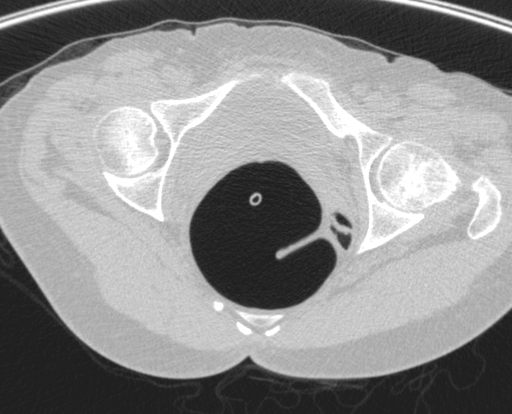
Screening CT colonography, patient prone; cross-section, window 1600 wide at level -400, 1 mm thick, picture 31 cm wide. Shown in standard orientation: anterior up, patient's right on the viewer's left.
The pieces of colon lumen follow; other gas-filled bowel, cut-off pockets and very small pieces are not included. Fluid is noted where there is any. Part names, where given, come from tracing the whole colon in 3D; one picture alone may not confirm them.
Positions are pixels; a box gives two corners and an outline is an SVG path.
Height: about 12 cm below the top of the iliac crests. The open lumen of the colon shows in one place.
Rectum, across the midline, at x1=190 y1=162 x2=334 y2=308: 5.4 cm wide.